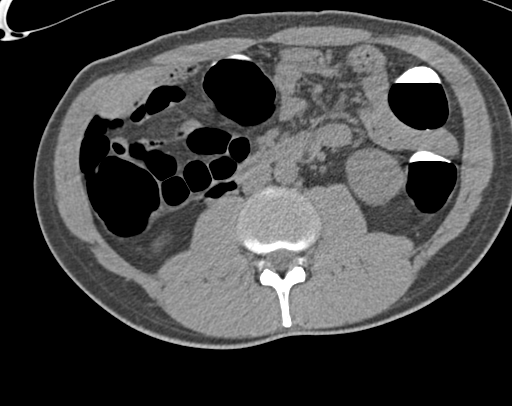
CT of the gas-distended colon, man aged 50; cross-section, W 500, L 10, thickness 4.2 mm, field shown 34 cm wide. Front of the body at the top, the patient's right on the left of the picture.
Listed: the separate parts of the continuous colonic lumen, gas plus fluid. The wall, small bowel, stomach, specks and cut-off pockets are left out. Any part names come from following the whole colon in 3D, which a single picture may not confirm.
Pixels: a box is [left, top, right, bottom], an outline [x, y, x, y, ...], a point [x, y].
The fluid lies against the anterior wall of the bowel, so the patient is prone.
Height: about 7 cm above the iliac crests. 4 separate pieces of colon lumen.
1. Ascending colon, on the patient's right: [88, 158, 157, 219]; 3.7 cm wide; filled with gas.
2. Transverse colon, on the patient's right: [204, 55, 274, 122]; 3.1 cm wide; a little fluid, up to 5 mm deep, fluid at [229, 55, 247, 61].
3. Transverse colon, on the patient's left: [390, 67, 446, 128]; 3.4 cm wide; about 20% fluid, contrast-tagged, about 1300 HU, up to 12 mm deep, fluid at [396, 67, 439, 84].
4. Descending colon, on the patient's left: [408, 151, 455, 210]; 2.5 cm wide; about 15% fluid, tagged (820 HU), up to 9 mm deep, fluid at [411, 151, 450, 163].